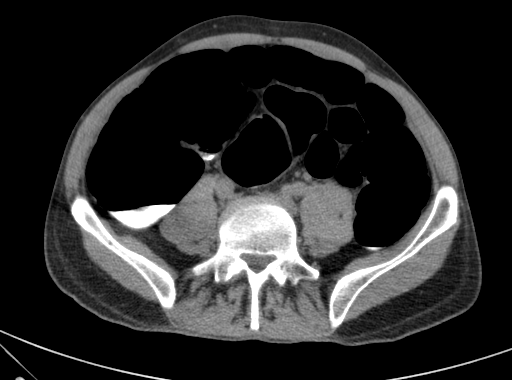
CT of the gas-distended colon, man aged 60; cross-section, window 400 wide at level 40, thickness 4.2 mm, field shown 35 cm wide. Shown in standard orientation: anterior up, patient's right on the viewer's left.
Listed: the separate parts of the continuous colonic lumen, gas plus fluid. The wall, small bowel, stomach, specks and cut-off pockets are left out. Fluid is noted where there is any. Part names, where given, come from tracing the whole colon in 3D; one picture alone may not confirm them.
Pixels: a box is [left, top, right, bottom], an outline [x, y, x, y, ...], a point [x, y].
Position: supine (lying on the back), as the fluid layers on the back side.
Level: about 3 cm below the iliac crests. Colon lumen: 4 pieces.
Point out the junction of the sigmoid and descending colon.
On the patient's left, [355, 128, 428, 248], 3.6 cm wide.
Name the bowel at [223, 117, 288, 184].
Sigmoid colon, 3.5 cm wide.
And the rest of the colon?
Cecum near the ascending colon, on the patient's right, outline [204, 51, 223, 54, 219, 71, 224, 77, 232, 68, 243, 94, 242, 116, 228, 136, 212, 143, 180, 137, 176, 146, 201, 162, 200, 173, 175, 205, 156, 220, 141, 226, 125, 224, 110, 213, 110, 208, 91, 188, 88, 167, 93, 152, 97, 145, 113, 155, 113, 148, 100, 137, 106, 126, 120, 130, 123, 127, 122, 122, 111, 118, 125, 98, 137, 90, 144, 91, 142, 86, 163, 65], 5.5 cm wide, fluid fills about 5%, contrast-tagged, about 600 HU, up to 17 mm deep, fluid at [110, 202, 175, 226].
Sigmoid colon, on the patient's left, outline [275, 86, 296, 94, 309, 95, 316, 99, 323, 108, 322, 127, 312, 131, 300, 149, 295, 147, 288, 124, 266, 102, 266, 92], 2.6 cm wide.